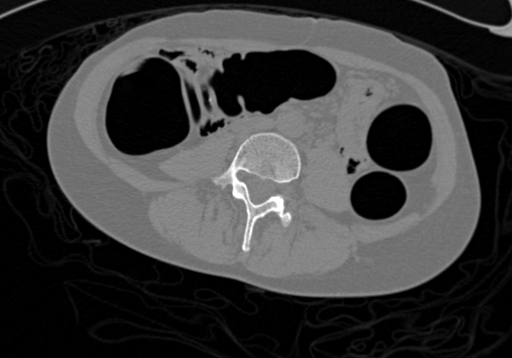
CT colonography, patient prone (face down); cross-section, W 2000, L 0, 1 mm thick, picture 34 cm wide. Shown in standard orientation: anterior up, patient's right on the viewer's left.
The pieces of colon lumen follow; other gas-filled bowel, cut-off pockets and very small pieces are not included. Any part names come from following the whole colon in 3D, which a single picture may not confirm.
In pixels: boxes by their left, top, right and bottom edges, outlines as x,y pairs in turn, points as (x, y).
The slice lies about 1 cm above the iliac crests. 5 separate pieces of colon lumen.
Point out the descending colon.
On the patient's left, (l=351, t=172, r=405, b=218), 3.1 cm wide, no fluid.
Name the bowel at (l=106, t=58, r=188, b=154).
Ascending colon near the hepatic flexure, 5.0 cm wide, gas-filled, no fluid.
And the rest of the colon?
Hepatic flexure, on the patient's right, (l=186, t=85, r=199, b=120), 0.5 cm wide, filled with gas.
Transverse colon running into the hepatic flexure, near the midline, (l=210, t=50, r=335, b=115), 3.6 cm wide, gas only.
Transverse colon, on the patient's left, (l=367, t=105, r=431, b=170), 4.1 cm wide, gas only.